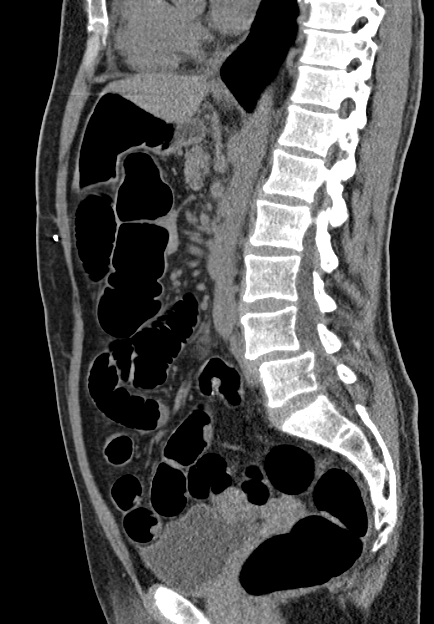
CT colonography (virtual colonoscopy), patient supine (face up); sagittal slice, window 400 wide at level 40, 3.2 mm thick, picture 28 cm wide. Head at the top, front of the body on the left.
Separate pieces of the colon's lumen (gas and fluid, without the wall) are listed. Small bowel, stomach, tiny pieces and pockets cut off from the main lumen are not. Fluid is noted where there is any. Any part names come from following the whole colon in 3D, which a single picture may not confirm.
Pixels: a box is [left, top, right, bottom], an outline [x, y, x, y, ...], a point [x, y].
The plane lies in the midline. 6 separate pieces of colon lumen.
1. Colon: [99, 224, 166, 335]; 3.0 cm wide.
2. Colon: [118, 154, 171, 218]; 2.8 cm wide.
3. Colon: outline [213, 360, 221, 361, 226, 368, 233, 372, 236, 376, 236, 384, 233, 389, 233, 395, 228, 395, 222, 390, 225, 382, 221, 376, 215, 374, 207, 376, 205, 373, 207, 366]; 1.0 cm wide.
4. Colon: outline [310, 517, 321, 518, 356, 539, 360, 548, 351, 563, 320, 582, 259, 593, 247, 588, 243, 573, 258, 549, 271, 539, 288, 536]; 3.7 cm wide.
5. Colon: [266, 446, 311, 492]; 2.7 cm wide.
6. Colon: outline [334, 470, 345, 473, 356, 488, 365, 517, 363, 533, 355, 531, 328, 508, 318, 506, 317, 487, 322, 478]; 2.4 cm wide.